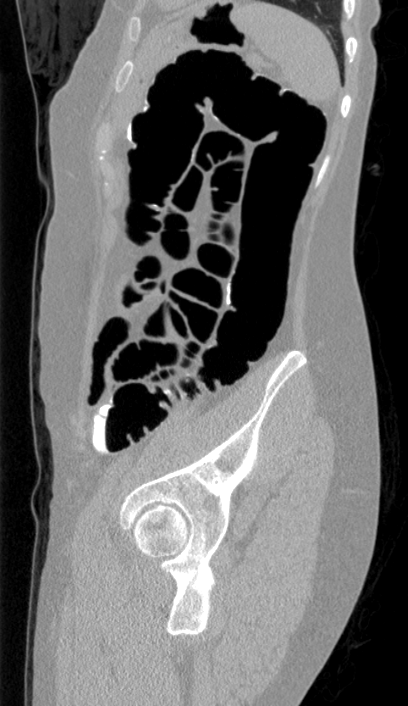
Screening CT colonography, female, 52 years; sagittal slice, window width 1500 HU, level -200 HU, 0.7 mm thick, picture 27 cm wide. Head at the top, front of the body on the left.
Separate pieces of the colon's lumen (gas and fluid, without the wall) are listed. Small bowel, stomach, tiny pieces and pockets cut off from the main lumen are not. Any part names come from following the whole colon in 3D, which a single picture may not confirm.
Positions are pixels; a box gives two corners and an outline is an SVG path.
Position: prone (lying on the front), as the fluid layers on the anterior side.
The plane lies 8 cm left of the midline. Colon lumen: 2 pieces.
1. Sigmoid colon near the descending colon: outline M127 384L144 385L147 392L153 395L160 389L168 401L159 399L157 405L166 415L151 429L143 425V434L138 440L126 432V446L117 450L99 451L93 442L94 418L103 405H111V408L115 406L114 395Z; 2.6 cm wide; fluid fills about 20%, tagged bright, near 1050 HU, up to 12 mm deep, fluid at x1=93 y1=405 x2=111 y2=451.
2. Stretch from the descending colon to the transverse colon: outline M195 50L233 52L251 71V80H270L279 96L289 91L325 121L293 223L279 325L263 353L245 362L241 376L223 384L213 377V389L199 372L205 352L218 345L225 313L237 310L232 280L240 260L248 171L257 146L273 143L279 132L253 140L214 114L208 95L203 105L196 101L203 123L189 161L168 185L162 205L143 204L158 212L150 216L160 226L135 242L127 221L128 154L138 145L133 119L150 108L149 90L158 73Z; 4.0 cm wide; gas-filled; some tagged residue lies along the wall.